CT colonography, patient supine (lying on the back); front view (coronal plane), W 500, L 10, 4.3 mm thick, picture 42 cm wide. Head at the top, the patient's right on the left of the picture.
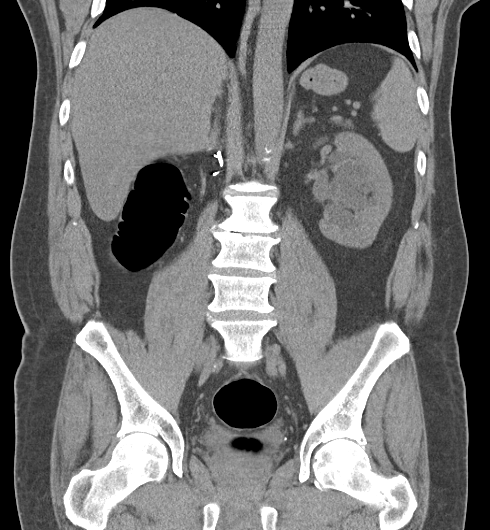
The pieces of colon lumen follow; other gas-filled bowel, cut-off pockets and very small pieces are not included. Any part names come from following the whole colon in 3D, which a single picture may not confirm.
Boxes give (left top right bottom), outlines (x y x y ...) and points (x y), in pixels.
2 separate pieces of colon lumen.
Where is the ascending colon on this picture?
On the patient's right, (113 165 187 268), 4.5 cm wide, gas-filled, no fluid.
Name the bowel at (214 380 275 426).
Upper rectum or lowest sigmoid colon, 3.9 cm wide, gas only.